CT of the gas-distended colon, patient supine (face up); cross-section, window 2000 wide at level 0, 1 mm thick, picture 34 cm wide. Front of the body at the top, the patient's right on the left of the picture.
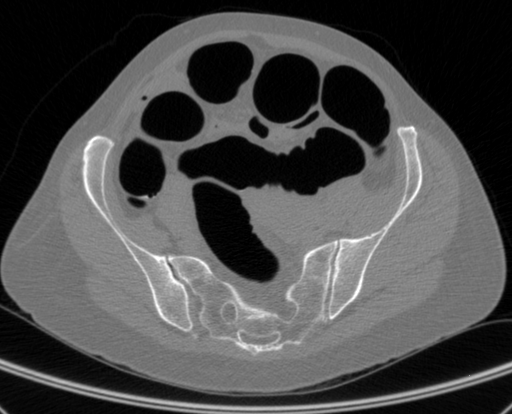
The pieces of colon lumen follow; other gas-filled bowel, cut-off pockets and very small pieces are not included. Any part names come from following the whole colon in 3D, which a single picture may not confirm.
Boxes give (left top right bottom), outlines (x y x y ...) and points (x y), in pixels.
Level: about 5 cm below the iliac crests. The open lumen of the colon shows in 7 places.
Upper cecum or lowest ascending colon, on the patient's right, at (120 140 164 196): 2.9 cm wide, no fluid. Sigmoid colon, on the patient's right, at (142 92 202 140): 3.1 cm wide, no fluid. Sigmoid colon, across the midline, at outline (322 128 334 129 353 140 362 152 363 165 355 173 319 185 313 193 300 193 280 182 267 181 260 186 237 188 212 175 191 177 179 167 185 152 234 136 276 156 288 156 297 147 304 150 306 141 314 139): 3.1 cm wide, gas-filled, no fluid. Transverse colon, near the midline, at (188 42 252 102): 3.5 cm wide, filled with gas. Sigmoid colon, near the midline, at outline (200 183 216 185 239 198 248 215 250 232 276 262 275 271 268 279 238 273 214 252 197 217 193 189): 3.1 cm wide, gas-filled, no fluid. Transverse colon, near the midline, at (254 54 318 122): 4.0 cm wide, filled with gas. Sigmoid-descending junction, on the patient's left, at (322 66 388 145): 3.5 cm wide, gas-filled, no fluid.